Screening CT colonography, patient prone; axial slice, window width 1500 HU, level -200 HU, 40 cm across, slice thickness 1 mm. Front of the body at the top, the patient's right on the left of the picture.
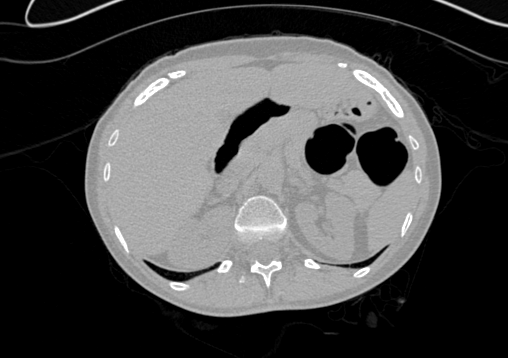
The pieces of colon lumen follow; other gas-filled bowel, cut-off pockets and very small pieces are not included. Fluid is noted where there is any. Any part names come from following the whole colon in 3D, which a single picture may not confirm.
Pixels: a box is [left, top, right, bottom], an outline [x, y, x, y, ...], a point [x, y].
The slice lies about 13 cm above the iliac crests. Colon lumen: 2 pieces.
1. Transverse colon, on the patient's left: [305, 124, 354, 173]; 3.1 cm wide.
2. Descending colon near the left colic (splenic) flexure, on the patient's left: [357, 128, 407, 185]; 3.3 cm wide.
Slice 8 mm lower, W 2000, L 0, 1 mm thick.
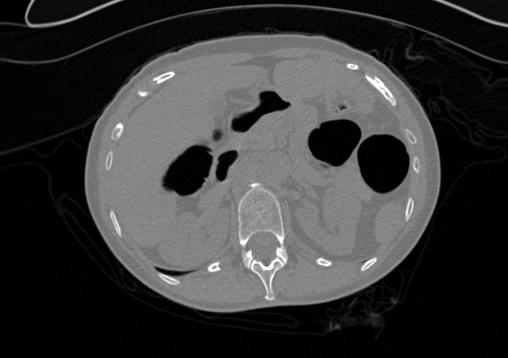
Colon lumen: 3 pieces.
1. Right colic (hepatic) flexure, on the patient's right: [164, 146, 211, 194]; 2.7 cm wide.
2. Transverse colon, on the patient's left: [309, 120, 360, 165]; 3.1 cm wide.
3. Descending colon near the left colic (splenic) flexure, on the patient's left: [358, 135, 408, 192]; 3.8 cm wide.
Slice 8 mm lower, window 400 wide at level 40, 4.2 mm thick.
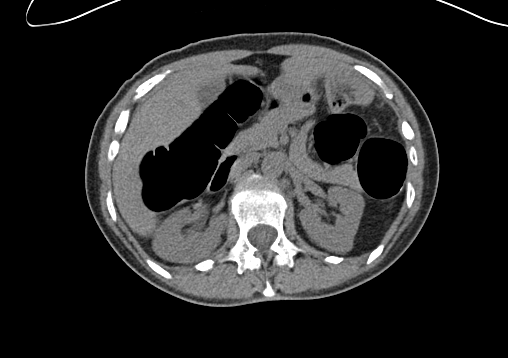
3 separate pieces of colon lumen.
1. Transverse colon running into the right colic (hepatic) flexure, on the patient's right: outline [241, 82, 259, 91, 258, 103, 238, 121, 223, 110, 235, 127, 222, 147, 210, 142, 219, 154, 204, 187, 196, 195, 180, 197, 167, 207, 151, 207, 145, 197, 146, 157, 151, 154, 154, 159, 159, 149, 168, 153, 228, 90]; 3.9 cm wide.
2. Transverse colon, on the patient's left: [315, 115, 365, 161]; 2.5 cm wide.
3. Descending colon, on the patient's left: [359, 140, 405, 197]; 3.7 cm wide.